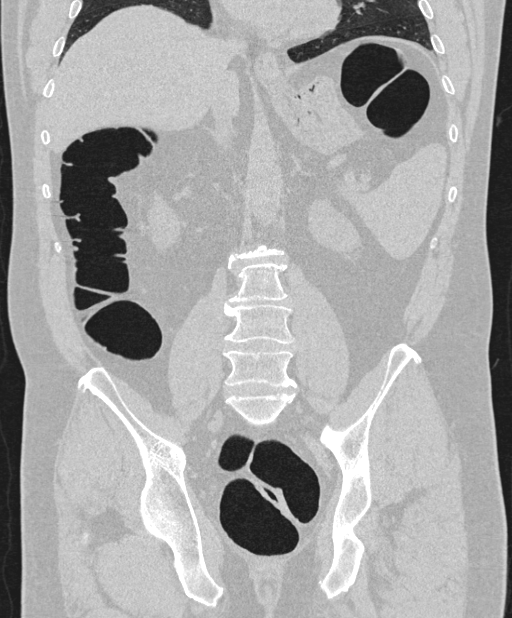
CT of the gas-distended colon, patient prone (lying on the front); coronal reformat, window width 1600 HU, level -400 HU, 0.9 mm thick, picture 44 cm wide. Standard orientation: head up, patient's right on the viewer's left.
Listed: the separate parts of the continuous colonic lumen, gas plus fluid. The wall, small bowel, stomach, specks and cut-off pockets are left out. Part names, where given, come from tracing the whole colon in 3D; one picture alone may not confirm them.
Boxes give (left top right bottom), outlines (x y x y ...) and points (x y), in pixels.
8 separate pieces of colon lumen.
1. Colonic loop, on the patient's right: outline (109 128 134 128 151 146 149 153 137 154 134 167 106 178 114 186 110 196 116 199 126 218 123 227 111 230 121 232 117 236 125 247 125 252 112 255 124 259 121 262 126 266 128 281 123 291 77 282 78 260 74 252 79 248 73 242 80 243 82 239 72 237 66 220 80 222 81 214 65 214 61 207 64 200 60 199 62 165 74 165 63 159 67 148 74 141 82 142 85 134); 4.1 cm wide; filled with gas.
2. Colonic loop, on the patient's right: outline (76 288 84 289 108 297 101 301 97 301 85 308 79 309 77 308 75 303); 1.5 cm wide; filled with gas.
3. Colonic loop, on the patient's right: (85 301 161 358); 4.5 cm wide; no fluid.
4. Colonic loop, near the midline: (219 437 253 470); 2.3 cm wide; gas-filled, no fluid.
5. Rectum, near the midline: (220 479 297 555); 4.4 cm wide; gas-filled, no fluid.
6. Colonic loop: outline (270 441 291 450 310 467 317 479 317 509 308 521 303 522 292 513 280 487 269 484 250 468 257 445); 3.5 cm wide; filled with gas.
7. Colonic loop, on the patient's left: (341 44 402 106); 3.8 cm wide; no fluid.
8. Colonic loop, on the patient's left: (367 70 428 136); 3.9 cm wide; gas only.